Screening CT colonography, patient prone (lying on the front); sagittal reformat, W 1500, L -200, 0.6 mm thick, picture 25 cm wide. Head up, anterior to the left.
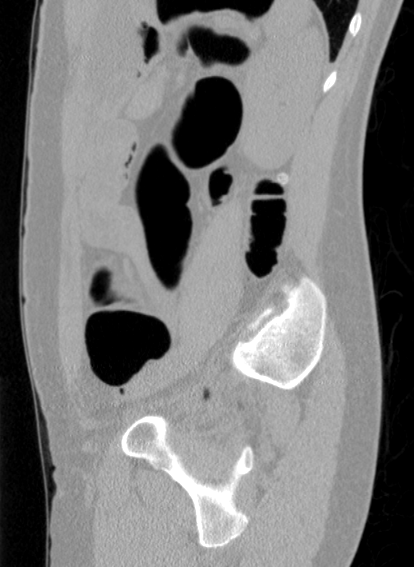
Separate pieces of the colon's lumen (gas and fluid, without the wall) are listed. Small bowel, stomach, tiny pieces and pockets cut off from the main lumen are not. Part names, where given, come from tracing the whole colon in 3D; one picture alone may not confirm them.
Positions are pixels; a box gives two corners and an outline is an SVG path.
The plane lies 7 cm left of the midline. The open lumen of the colon shows in 7 places.
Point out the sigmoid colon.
x1=137 y1=147 x2=191 y2=285, 3.0 cm wide, gas-filled, no fluid; x1=174 y1=77 x2=241 y2=167, 3.4 cm wide, gas only.
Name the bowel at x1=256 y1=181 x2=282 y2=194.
Descending colon, 0.7 cm wide, filled with gas.
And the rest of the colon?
Transverse colon, x1=86 y1=311 x2=169 y2=385, 3.8 cm wide, no fluid.
Transverse colon, x1=92 y1=272 x2=106 y2=299, 0.8 cm wide, no fluid.
Splenic flexure, x1=189 y1=29 x2=247 y2=62, 1.5 cm wide, no fluid.
Descending colon, x1=246 y1=199 x2=284 y2=275, 1.9 cm wide, gas only.